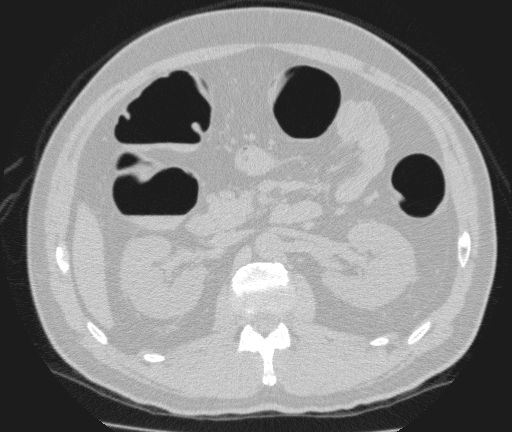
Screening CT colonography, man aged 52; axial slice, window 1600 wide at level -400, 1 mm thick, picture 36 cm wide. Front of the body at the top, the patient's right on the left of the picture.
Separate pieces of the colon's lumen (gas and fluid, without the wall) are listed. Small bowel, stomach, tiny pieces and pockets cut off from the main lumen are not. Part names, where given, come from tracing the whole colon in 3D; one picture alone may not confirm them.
Positions are pixels; a box gives two corners and an outline is an SVG path.
The fluid lies against the back wall of the bowel, so the patient is supine.
The slice lies about 9 cm above the iliac crests. Colon lumen: 5 pieces.
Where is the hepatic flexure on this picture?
Hepatic flexure running into the ascending colon, on the patient's right, x1=113 y1=168 x2=197 y2=231, 3.8 cm wide, 20% of it is fluid, untagged (40 HU), up to 13 mm deep, fluid at x1=123 y1=213 x2=186 y2=231; transverse colon running into the hepatic flexure, on the patient's right, x1=115 y1=71 x2=209 y2=152, 4.2 cm wide, about 10% fluid, untagged (10 HU), up to 8 mm deep, fluid at x1=122 y1=142 x2=198 y2=152; on the patient's right, x1=118 y1=154 x2=136 y2=168, 0.8 cm wide, gas-filled, no fluid.
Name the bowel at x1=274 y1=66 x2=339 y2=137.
Transverse colon, 4.1 cm wide, gas-filled, no fluid.
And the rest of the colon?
Descending colon, on the patient's left, x1=392 y1=154 x2=443 y2=216, 3.2 cm wide, no fluid.
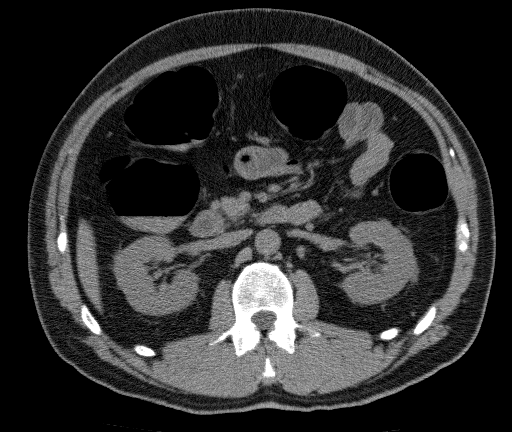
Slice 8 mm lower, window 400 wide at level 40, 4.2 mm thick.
5 separate pieces of colon lumen.
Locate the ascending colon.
On the patient's right, x1=105 y1=160 x2=124 y2=178, 0.7 cm wide, no fluid; on the patient's right, x1=113 y1=160 x2=191 y2=236, 4.8 cm wide, fluid fills about 25%, not tagged, about 40 HU, up to 18 mm deep, fluid at x1=117 y1=212 x2=187 y2=236.
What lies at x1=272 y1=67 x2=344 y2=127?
Transverse colon, 4.0 cm wide, gas only.
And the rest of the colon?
Transverse colon near the hepatic flexure, on the patient's right, x1=126 y1=68 x2=216 y2=150, 3.8 cm wide, almost all gas.
Descending colon, on the patient's left, x1=392 y1=155 x2=445 y2=209, 3.5 cm wide, gas only.
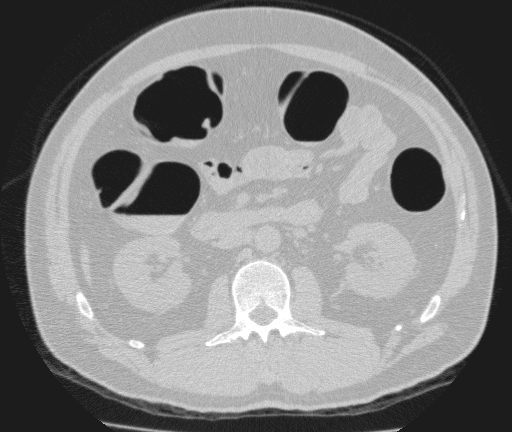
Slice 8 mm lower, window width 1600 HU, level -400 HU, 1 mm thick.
Colon lumen: 6 pieces.
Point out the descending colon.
On the patient's left, x1=391 y1=148 x2=444 y2=210, 3.6 cm wide, no fluid.
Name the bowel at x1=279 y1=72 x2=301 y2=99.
Transverse colon, 0.8 cm wide, no fluid.
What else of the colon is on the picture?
Ascending colon, on the patient's right, x1=93 y1=151 x2=139 y2=206, 2.7 cm wide, gas-filled, no fluid.
Ascending colon near the hepatic flexure, on the patient's right, outline M165 162L185 165L198 178L197 197L186 212L188 223L168 237L162 235L157 239L122 228L114 217L119 213L116 210L132 204L154 168Z, 3.8 cm wide, about 35% fluid, untagged (40 HU), up to 20 mm deep, fluid at x1=114 y1=212 x2=189 y2=239.
Transverse colon near the hepatic flexure, on the patient's right, x1=134 y1=66 x2=221 y2=141, 4.2 cm wide, gas-filled, no fluid.
Transverse colon, on the patient's left, x1=284 y1=72 x2=347 y2=140, 3.5 cm wide, no fluid.